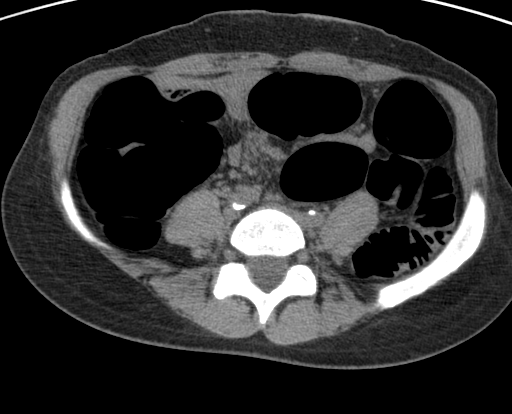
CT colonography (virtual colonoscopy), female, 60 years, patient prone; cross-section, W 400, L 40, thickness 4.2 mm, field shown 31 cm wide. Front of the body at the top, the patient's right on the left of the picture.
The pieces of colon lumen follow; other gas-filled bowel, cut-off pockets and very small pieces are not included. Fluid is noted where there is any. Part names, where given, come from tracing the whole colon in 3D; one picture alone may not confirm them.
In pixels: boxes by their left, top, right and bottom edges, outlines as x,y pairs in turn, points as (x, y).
Height: about 1 cm below the iliac crests. 9 separate pieces of colon lumen.
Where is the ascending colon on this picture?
On the patient's right, outline (101,217,133,224,154,224,157,226,157,235,154,241,147,246,127,246,119,243,110,235,108,231,110,223,101,220), 1.4 cm wide.
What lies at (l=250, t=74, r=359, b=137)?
Transverse colon, 3.4 cm wide.
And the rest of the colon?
Cecum near the ascending colon, on the patient's right, (l=79, t=78, r=221, b=215), 3.8 cm wide.
Sigmoid colon, on the patient's left, (l=282, t=144, r=365, b=199), 3.2 cm wide.
Descending colon, on the patient's left, outline (402,228,405,229,406,243,412,250,410,259,395,260,395,267,389,269,389,274,362,273,357,269,354,257,366,244,370,247,374,245,372,236,380,236,382,232,390,235,393,229,400,230), 1.7 cm wide.
Junction of the sigmoid and descending colon, on the patient's left, outline (393,157,414,164,416,166,416,173,413,176,405,173,402,174,388,193,380,197,368,187,371,167,376,161,387,163), 1.6 cm wide.
Transverse colon, on the patient's left, (l=376, t=82, r=447, b=155), 3.3 cm wide.
Junction of the sigmoid and descending colon, on the patient's left, outline (451,198,453,198,453,200,450,208,451,210,449,213,450,220,442,223,426,221,429,216,429,211,427,209,421,210,420,208,422,206,431,202,445,201), 1.3 cm wide.
Junction of the sigmoid and descending colon, on the patient's left, (l=427, t=172, r=449, b=194), 1.0 cm wide.